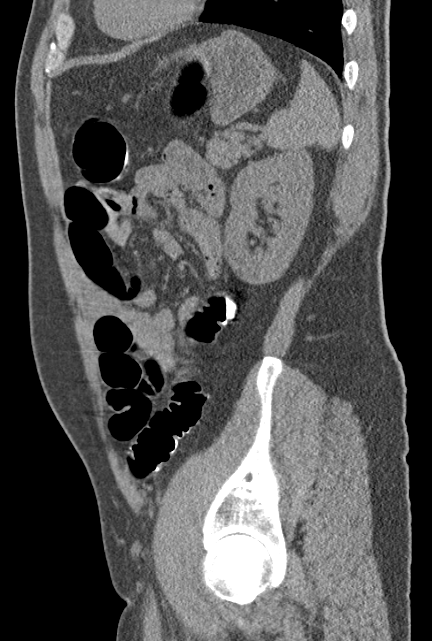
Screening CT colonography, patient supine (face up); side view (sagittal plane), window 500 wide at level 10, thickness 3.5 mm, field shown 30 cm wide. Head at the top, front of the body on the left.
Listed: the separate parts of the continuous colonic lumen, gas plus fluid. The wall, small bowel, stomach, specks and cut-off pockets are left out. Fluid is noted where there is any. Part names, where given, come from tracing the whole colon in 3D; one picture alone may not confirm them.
Boxes give (left top right bottom), outlines (x y x y ...) and points (x y), in pixels.
The plane lies 8 cm left of the midline. Colon lumen: 4 pieces.
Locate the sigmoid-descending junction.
Outline (186 383 193 383 198 388 192 389 191 395 204 398 198 417 187 429 181 428 180 435 175 432 170 434 173 447 166 452 166 459 154 464 157 465 157 470 147 470 144 474 136 472 131 464 137 460 134 445 136 447 139 444 140 435 145 429 152 428 151 422 158 413 165 410 172 413 171 404 178 407 183 405 180 399 173 397 177 394 176 388), 2.1 cm wide, a trace of fluid.
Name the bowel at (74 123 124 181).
Transverse colon, 3.2 cm wide.
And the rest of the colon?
Descending colon near the splenic flexure, (180 83 199 105), 1.2 cm wide.
Descending colon, outline (213 299 221 300 223 303 228 300 233 304 234 309 231 317 224 317 222 320 218 318 214 319 214 324 218 328 213 330 211 337 205 340 204 338 200 338 191 333 189 327 191 322 197 317 198 313 204 314 206 312 206 308 211 308 213 306 211 302), 1.5 cm wide, about 15% fluid, tagged (1070 HU), up to 8 mm deep, fluid at (224 300 234 318).